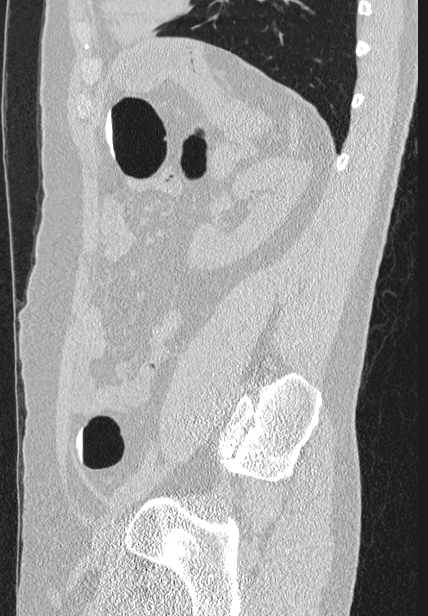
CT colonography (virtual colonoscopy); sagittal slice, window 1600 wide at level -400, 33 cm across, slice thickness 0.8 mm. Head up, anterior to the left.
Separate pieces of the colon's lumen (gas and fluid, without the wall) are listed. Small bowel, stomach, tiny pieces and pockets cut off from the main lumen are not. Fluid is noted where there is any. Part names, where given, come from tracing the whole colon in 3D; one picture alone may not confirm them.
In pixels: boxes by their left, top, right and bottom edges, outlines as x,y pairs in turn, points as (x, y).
Position: prone, as the fluid layers on the anterior side.
The plane lies 5 cm left of the midline. 3 separate pieces of colon lumen.
1. Colonic loop: (l=76, t=416, r=123, b=468); 3.4 cm wide; 10% of it is fluid, tagged (1010 HU), up to 6 mm deep, fluid at (l=76, t=429, r=83, b=462).
2. Colonic loop: (l=106, t=98, r=166, b=177); 4.3 cm wide; about 5% fluid, tagged bright, near 1340 HU, up to 8 mm deep, fluid at (l=106, t=112, r=115, b=156).
3. Colonic loop: (l=181, t=132, r=206, b=177); 1.8 cm wide.